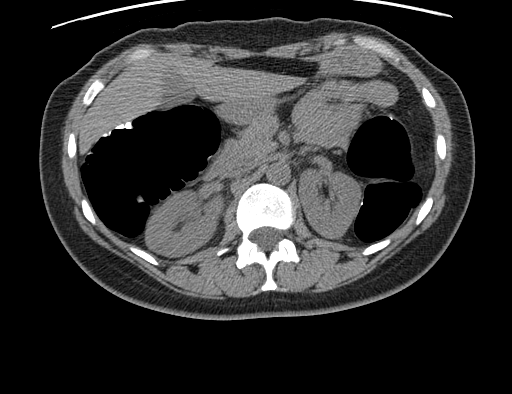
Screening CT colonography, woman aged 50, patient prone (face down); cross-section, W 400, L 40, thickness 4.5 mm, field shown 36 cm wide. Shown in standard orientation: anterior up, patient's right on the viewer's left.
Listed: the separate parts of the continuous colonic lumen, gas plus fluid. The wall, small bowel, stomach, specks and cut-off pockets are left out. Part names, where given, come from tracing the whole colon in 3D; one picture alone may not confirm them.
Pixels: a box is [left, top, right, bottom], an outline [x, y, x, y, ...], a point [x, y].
Height: about 11 cm above the iliac crests. Colon lumen: 4 pieces.
1. Hepatic flexure, on the patient's right: outline [184, 106, 196, 108, 212, 127, 218, 136, 215, 149, 205, 157, 204, 166, 195, 171, 194, 177, 179, 176, 183, 185, 178, 188, 168, 184, 164, 197, 158, 195, 153, 202, 139, 189, 134, 191, 136, 205, 147, 209, 138, 233, 127, 235, 109, 226, 98, 214, 83, 178, 83, 168, 87, 170, 93, 164, 88, 159, 96, 154, 93, 149, 101, 139, 110, 138, 113, 131, 133, 130, 134, 122, 142, 117]; 4.8 cm wide; gas, with bright residue at its wall.
2. Transverse colon near the left colic (splenic) flexure, on the patient's left: [348, 118, 406, 176]; 3.7 cm wide; no fluid.
3. Descending colon, on the patient's left: [355, 184, 407, 240]; 2.9 cm wide; filled with gas.
4. Descending colon near the left colic (splenic) flexure, on the patient's left: [404, 184, 419, 203]; 0.9 cm wide; gas-filled, no fluid.